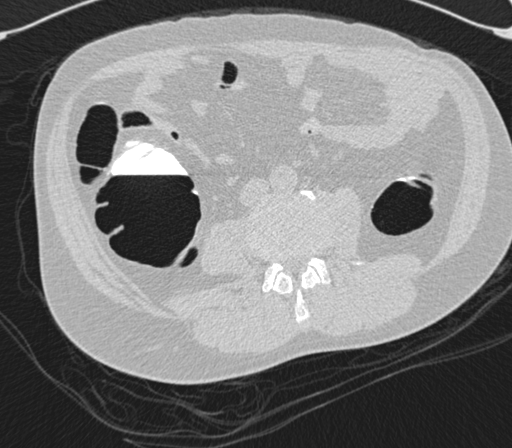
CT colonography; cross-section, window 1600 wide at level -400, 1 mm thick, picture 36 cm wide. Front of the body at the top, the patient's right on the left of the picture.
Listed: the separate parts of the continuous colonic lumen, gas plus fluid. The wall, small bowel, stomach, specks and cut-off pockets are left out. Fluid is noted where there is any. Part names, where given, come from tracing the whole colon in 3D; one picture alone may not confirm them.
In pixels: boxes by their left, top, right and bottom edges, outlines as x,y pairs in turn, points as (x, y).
Position: prone (lying on the front), as the fluid layers on the anterior side.
The slice lies about 1 cm above the top of the iliac crests. Colon lumen: 5 pieces.
1. Loop of colon, on the patient's right: (l=77, t=105, r=117, b=166); 2.6 cm wide.
2. Loop of colon, on the patient's right: (l=80, t=167, r=98, b=182); 0.9 cm wide.
3. Loop of colon, on the patient's right: (l=95, t=142, r=200, b=266); 5.8 cm wide; fluid fills about 20%, tagged bright, near 980 HU, up to 25 mm deep, fluid at (l=112, t=142, r=186, b=176).
4. Loop of colon, on the patient's right: (l=182, t=249, r=196, b=265); 0.6 cm wide.
5. Loop of colon, on the patient's left: (l=371, t=181, r=431, b=234); 3.4 cm wide; gas-filled; some tagged residue lies along the wall.